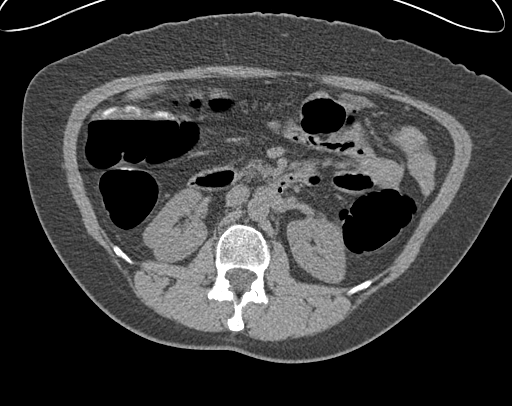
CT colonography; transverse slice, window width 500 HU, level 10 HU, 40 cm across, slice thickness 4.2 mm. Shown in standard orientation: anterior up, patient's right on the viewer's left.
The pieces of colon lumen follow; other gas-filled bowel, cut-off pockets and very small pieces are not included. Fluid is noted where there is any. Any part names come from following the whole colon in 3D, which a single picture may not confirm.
In pixels: boxes by their left, top, right and bottom edges, outlines as x,y pairs in turn, points as (x, y).
Patient prone: fluid settles along the front wall.
The slice lies about 9 cm above the iliac crests. The open lumen of the colon shows in 4 places.
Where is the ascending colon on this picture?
On the patient's right, (l=100, t=171, r=156, b=227), 3.8 cm wide.
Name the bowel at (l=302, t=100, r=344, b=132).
Transverse colon, 2.5 cm wide.
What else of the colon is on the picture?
Transverse colon, on the patient's right, (l=87, t=105, r=195, b=167), 3.8 cm wide, about 25% fluid, not tagged, about 60 HU, up to 15 mm deep, fluid at (l=91, t=105, r=177, b=123).
Descending colon, on the patient's left, (l=344, t=190, r=410, b=251), 3.6 cm wide.